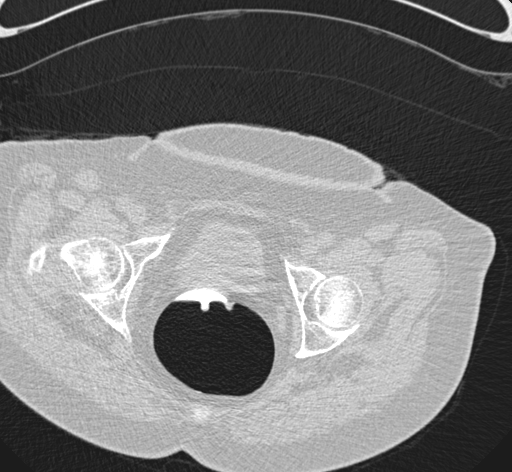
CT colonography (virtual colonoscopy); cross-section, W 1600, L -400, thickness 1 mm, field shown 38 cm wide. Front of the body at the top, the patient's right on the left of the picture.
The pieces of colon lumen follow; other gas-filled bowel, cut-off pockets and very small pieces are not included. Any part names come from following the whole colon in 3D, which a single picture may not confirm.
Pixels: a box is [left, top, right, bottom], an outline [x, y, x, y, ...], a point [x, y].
Patient prone: fluid settles along the anterior wall.
Height: about 14 cm below the iliac crests. One piece of colon lumen.
1. Rectum: [154, 288, 273, 395]; 6.3 cm wide; 5% of it is fluid, contrast-tagged, about 800 HU, up to 14 mm deep, fluid at [175, 288, 227, 306].